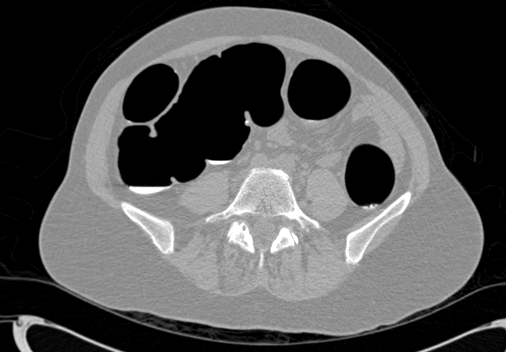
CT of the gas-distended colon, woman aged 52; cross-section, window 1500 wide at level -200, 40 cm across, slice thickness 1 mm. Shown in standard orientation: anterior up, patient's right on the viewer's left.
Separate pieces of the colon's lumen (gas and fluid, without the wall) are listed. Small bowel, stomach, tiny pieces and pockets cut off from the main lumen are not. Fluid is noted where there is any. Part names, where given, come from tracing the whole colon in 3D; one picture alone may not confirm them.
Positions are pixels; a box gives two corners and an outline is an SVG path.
The fluid lies against the posterior wall of the bowel, so the patient is supine.
The slice lies about 1 cm below the top of the iliac crests. Colon lumen: 4 pieces.
| Part | Side | Place | Width | Content |
| --- | --- | --- | --- | --- |
| stretch from the ascending colon to the cecum | on the patient's right | outline M251 43L272 46L284 59L279 88L283 109L279 118L270 125H259L246 109L243 123L249 131L229 162L214 164L205 158L204 167L191 179L179 181L171 175L164 189L147 193L131 190L118 165V140L125 128L146 126L147 135L155 138V123L178 101L200 62L214 55L220 58L223 51L236 45Z | 5.7 cm | a little fluid, tagged bright, near 780 HU, up to 7 mm deep, fluid at x1=208 y1=160 x2=225 y2=164 and x1=129 y1=185 x2=166 y2=193 |
| transverse colon | on the patient's right | x1=123 y1=64 x2=177 y2=121 | 3.3 cm | gas |
| transverse colon | on the patient's left | x1=288 y1=60 x2=349 y2=119 | 4.4 cm | gas |
| junction of the sigmoid and descending colon | on the patient's left | x1=345 y1=145 x2=394 y2=204 | 3.7 cm | gas |
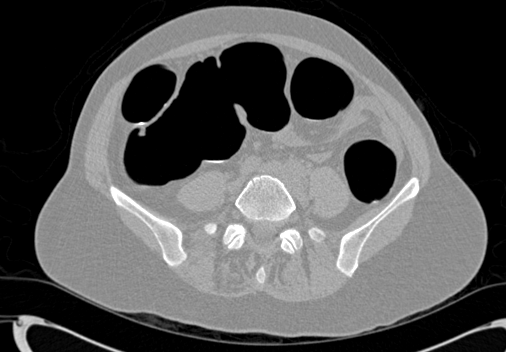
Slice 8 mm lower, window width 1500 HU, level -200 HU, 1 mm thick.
The open lumen of the colon shows in 4 places.
| Part | Side | Place | Width |
| --- | --- | --- | --- |
| transverse colon | on the patient's right | x1=122 y1=65 x2=175 y2=122 | 3.1 cm |
| ascending colon running into the cecum | on the patient's right | outline M241 43H264L280 52L285 67L282 92L289 107L287 122L277 130L258 128L249 122L243 106L234 102V112L245 132L237 150L224 162L210 163L203 158L191 173L163 184L134 180L124 162L132 131L138 129L139 137L146 135V128L179 95L192 65L213 57L220 68L223 51Z | 5.5 cm |
| transverse colon | on the patient's left | x1=291 y1=58 x2=353 y2=118 | 4.4 cm |
| junction of the sigmoid and descending colon | on the patient's left | x1=344 y1=140 x2=395 y2=202 | 3.9 cm |
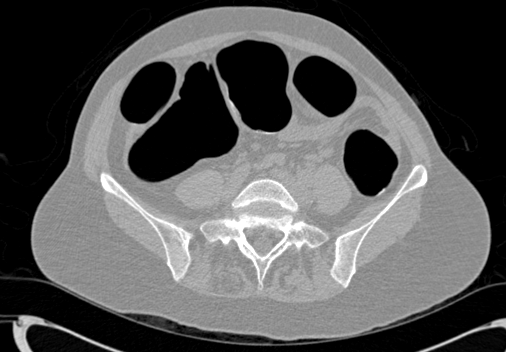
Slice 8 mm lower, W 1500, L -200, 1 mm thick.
The open lumen of the colon shows in 5 places.
| Part | Side | Place | Width |
| --- | --- | --- | --- |
| transverse colon | on the patient's right | x1=121 y1=62 x2=175 y2=122 | 3.2 cm |
| ascending colon | on the patient's right | outline M198 62L208 71L210 65L213 70L237 128L234 144L226 152L201 157L166 178L152 181L138 176L129 164L133 145L181 99L185 75Z | 5.0 cm |
| cecum | near the midline | x1=217 y1=40 x2=291 y2=131 | 4.8 cm |
| transverse colon | on the patient's left | x1=293 y1=56 x2=355 y2=116 | 3.7 cm |
| junction of the sigmoid and descending colon | on the patient's left | x1=344 y1=130 x2=397 y2=195 | 3.8 cm |